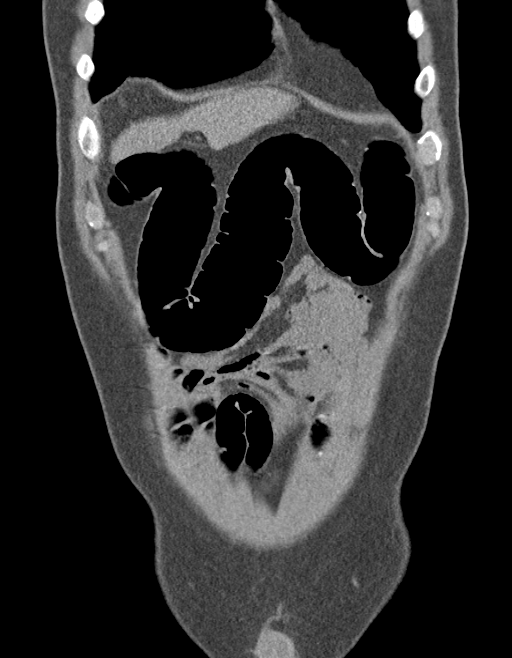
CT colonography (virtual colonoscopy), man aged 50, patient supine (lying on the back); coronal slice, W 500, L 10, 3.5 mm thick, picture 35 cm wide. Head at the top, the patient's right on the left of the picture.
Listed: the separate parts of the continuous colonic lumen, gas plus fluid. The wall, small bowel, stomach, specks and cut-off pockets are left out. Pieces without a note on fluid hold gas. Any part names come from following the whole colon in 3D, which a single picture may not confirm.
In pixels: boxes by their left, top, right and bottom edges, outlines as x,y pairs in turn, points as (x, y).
Colon lumen: 2 pieces.
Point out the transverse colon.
Across the midline, outline (293,136,317,143,348,171,358,201,358,236,378,259,386,256,366,235,363,172,378,143,400,150,407,169,399,175,412,186,412,221,390,270,373,282,357,282,324,262,308,241,302,186,286,164,281,184,292,203,282,219,291,228,290,241,283,258,274,259,279,278,261,295,258,317,221,348,166,345,144,307,139,272,145,229,163,186,134,193,117,174,118,165,136,155,187,155,207,171,213,203,188,285,178,287,186,293,158,309,186,301,193,310,201,302,193,288,215,245,222,244,218,236,231,235,221,228,222,217,231,213,229,190,242,163,265,142), 4.5 cm wide.
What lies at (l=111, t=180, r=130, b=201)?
Ascending colon near the right colic (hepatic) flexure, 0.8 cm wide.